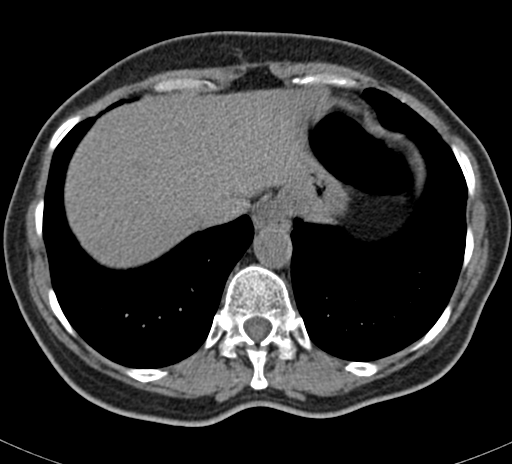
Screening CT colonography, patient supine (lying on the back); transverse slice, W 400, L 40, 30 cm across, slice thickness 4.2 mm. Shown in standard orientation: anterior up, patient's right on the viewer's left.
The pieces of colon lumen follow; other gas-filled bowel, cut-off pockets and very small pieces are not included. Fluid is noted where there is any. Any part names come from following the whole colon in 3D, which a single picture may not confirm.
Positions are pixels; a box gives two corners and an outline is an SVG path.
Level: about 17 cm above the iliac crests. Colon lumen: one piece.
1. Splenic flexure, on the patient's left: outline M331 118L349 121L356 126L378 148L380 157L397 170L396 178L391 182L364 185L334 171L321 156L317 145L319 128Z; 2.8 cm wide.